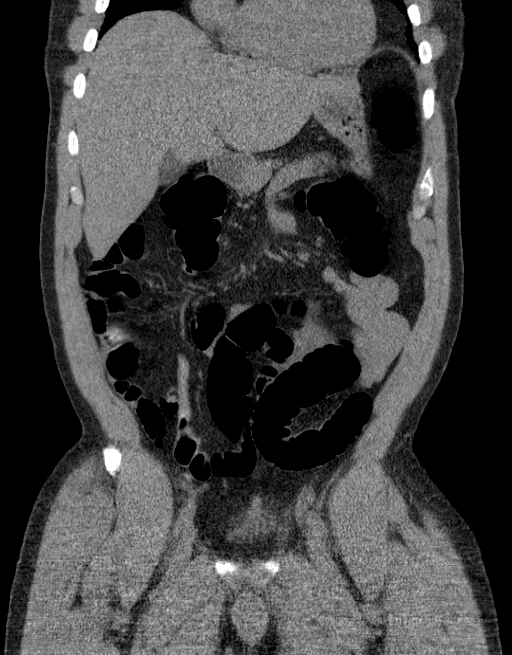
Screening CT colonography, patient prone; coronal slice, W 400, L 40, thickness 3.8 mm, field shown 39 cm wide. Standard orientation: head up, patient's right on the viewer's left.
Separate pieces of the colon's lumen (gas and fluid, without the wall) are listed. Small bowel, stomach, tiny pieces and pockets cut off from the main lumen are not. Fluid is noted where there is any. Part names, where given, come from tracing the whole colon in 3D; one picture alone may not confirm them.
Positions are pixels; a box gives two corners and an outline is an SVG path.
Colon lumen: 6 pieces.
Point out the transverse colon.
On the patient's right, outline M208 177L222 185L224 206L218 215L208 217L218 226L215 237L207 244H215V256L207 267L198 269L188 264L185 255L196 248L180 246L179 229L171 227L166 219L173 211L164 210L161 201L168 190L182 179L197 183Z, 3.2 cm wide; on the patient's left, outline M348 179L355 181L374 200L373 209L363 215L376 214L383 219L378 231L384 237L383 264L374 273H362L351 266L356 254L346 255L342 250L351 234L340 237L334 233L322 216V202L317 212H312L309 207L313 187H326Z, 3.3 cm wide.
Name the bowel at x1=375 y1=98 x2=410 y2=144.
Left colic (splenic) flexure, 2.3 cm wide.
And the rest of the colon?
Sigmoid colon, near the midline, x1=211 y1=339 x2=249 y2=428, 2.7 cm wide.
Sigmoid colon, near the midline, outline M256 309L268 311L272 323L265 337L254 347L247 349L232 338L227 330L241 316Z, 2.4 cm wide.
Sigmoid colon near the descending colon, on the patient's left, outline M329 345L349 353L356 364V374L344 387L330 393L323 388L321 398L300 404L287 419L289 422L281 426L288 433L277 440L287 444L304 433H321L344 402L356 395L369 402L367 417L352 440L328 459L300 468L277 464L262 452L254 437L252 429L258 422L254 418L256 406L284 372Z, 3.0 cm wide.